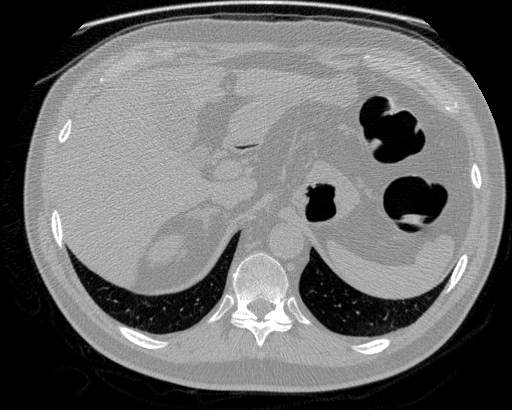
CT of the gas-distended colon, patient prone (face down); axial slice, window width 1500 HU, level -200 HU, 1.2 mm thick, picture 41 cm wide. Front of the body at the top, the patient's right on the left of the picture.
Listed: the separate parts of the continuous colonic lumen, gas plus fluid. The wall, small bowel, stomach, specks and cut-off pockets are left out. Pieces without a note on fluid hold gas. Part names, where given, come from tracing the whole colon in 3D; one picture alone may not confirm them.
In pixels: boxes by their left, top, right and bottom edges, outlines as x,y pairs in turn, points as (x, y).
Height: about 21 cm above the iliac crests. The open lumen of the colon shows in 3 places.
Transverse colon near the splenic flexure, on the patient's left, at outline (372,97,387,100,380,117,404,111,415,119,413,133,416,134,420,130,424,138,418,151,393,162,381,161,374,156,383,141,377,137,366,138,365,128,360,121,361,109): 2.7 cm wide. Descending colon near the splenic flexure, on the patient's left, at (l=384, t=177, r=446, b=222): 2.9 cm wide. Descending colon near the splenic flexure, on the patient's left, at (l=399, t=224, r=417, b=231): 0.5 cm wide.